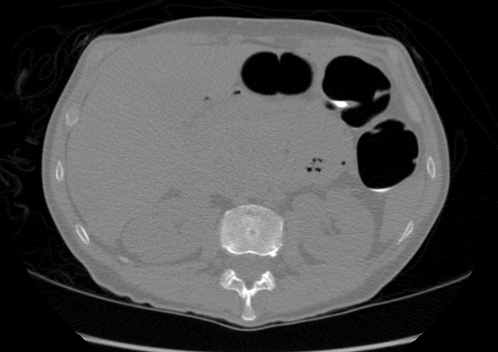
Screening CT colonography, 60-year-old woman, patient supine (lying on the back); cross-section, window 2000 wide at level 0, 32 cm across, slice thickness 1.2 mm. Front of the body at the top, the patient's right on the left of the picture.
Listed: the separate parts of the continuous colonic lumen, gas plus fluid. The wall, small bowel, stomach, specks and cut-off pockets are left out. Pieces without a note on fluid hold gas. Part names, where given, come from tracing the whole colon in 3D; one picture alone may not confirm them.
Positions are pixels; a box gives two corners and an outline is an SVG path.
Level: about 10 cm above the top of the iliac crests. The open lumen of the colon shows in 3 places.
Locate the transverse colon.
Near the midline, x1=242 y1=53 x2=311 y2=94, 2.5 cm wide; on the patient's left, outline M343 56L358 58L378 69L389 83L388 88H378L372 96L375 101L388 95L385 107L358 126L347 123L342 113L361 103L353 99L332 98L323 89L327 66L334 59Z, 2.8 cm wide, gas, with bright residue at its wall.
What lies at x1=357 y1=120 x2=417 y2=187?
Descending colon running into the left colic (splenic) flexure, 3.5 cm wide, gas, with bright residue at its wall.